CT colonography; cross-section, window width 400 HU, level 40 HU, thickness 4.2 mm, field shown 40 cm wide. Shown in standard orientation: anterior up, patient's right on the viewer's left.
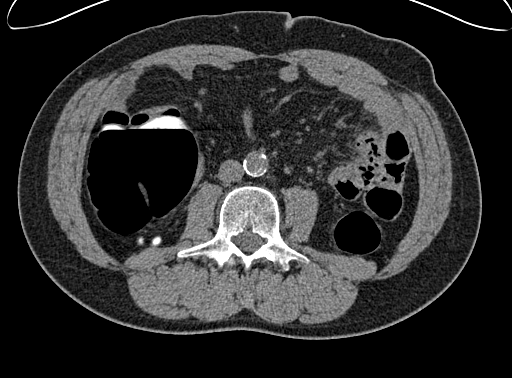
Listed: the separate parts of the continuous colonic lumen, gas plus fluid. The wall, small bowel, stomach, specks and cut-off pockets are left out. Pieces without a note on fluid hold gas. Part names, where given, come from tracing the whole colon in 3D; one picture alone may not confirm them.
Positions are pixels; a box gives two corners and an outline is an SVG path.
The fluid lies against the anterior wall of the bowel, so the patient is prone.
Level: about 4 cm above the top of the iliac crests. The open lumen of the colon shows in 2 places.
| Part | Side | Place | Width | Content |
| --- | --- | --- | --- | --- |
| cecum near the ascending colon | on the patient's right | x1=89 y1=116 x2=196 y2=231 | 5.0 cm | about 5% fluid, contrast-tagged, about 300 HU, up to 12 mm deep, fluid at x1=141 y1=116 x2=183 y2=130 |
| descending colon | on the patient's left | x1=336 y1=213 x2=378 y2=252 | 2.9 cm | gas |